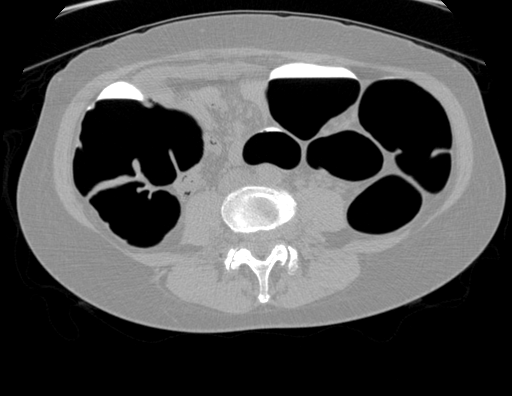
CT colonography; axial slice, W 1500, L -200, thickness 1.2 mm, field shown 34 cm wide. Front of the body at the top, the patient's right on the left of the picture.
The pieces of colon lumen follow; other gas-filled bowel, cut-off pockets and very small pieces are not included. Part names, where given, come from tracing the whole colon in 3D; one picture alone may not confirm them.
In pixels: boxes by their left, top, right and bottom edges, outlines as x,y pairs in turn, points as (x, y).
Position: prone (face down), as the fluid layers on the front side.
The slice lies about 1 cm above the iliac crests. Colon lumen: 7 pieces.
1. Ascending colon, on the patient's right: outline (118,81,139,90,143,107,158,105,192,118,200,129,202,153,197,162,181,170,169,148,175,177,162,185,153,184,134,157,130,163,134,175,124,173,100,180,83,195,76,186,73,169,76,150,83,147,82,122,86,113,95,108,101,92); 4.4 cm wide; about 5% fluid, tagged bright, near 960 HU, up to 15 mm deep, fluid at (l=97, t=81, r=142, b=102).
2. Ascending colon, on the patient's right: (l=90, t=182, r=179, b=246); 3.2 cm wide; gas-filled, no fluid.
3. Sigmoid colon, near the midline: (l=243, t=132, r=300, b=168); 2.1 cm wide; gas, with bright residue at its wall.
4. Transverse colon, on the patient's left: (l=267, t=63, r=359, b=139); 4.6 cm wide; fluid fills about 20%, tagged bright, near 710 HU, up to 13 mm deep, fluid at (l=269, t=63, r=355, b=81).
5. Sigmoid colon, on the patient's left: (l=307, t=131, r=382, b=180); 3.2 cm wide; gas only.
6. Descending colon near the sigmoid colon, on the patient's left: (l=347, t=175, r=421, b=233); 3.4 cm wide; gas only.
7. Transverse colon, on the patient's left: outline (383,80,415,84,435,99,445,113,450,146,435,147,429,154,430,158,449,154,449,172,437,191,427,190,402,170,396,156,403,151,398,147,392,151,385,148,360,122,359,106,365,91); 4.5 cm wide; no fluid.